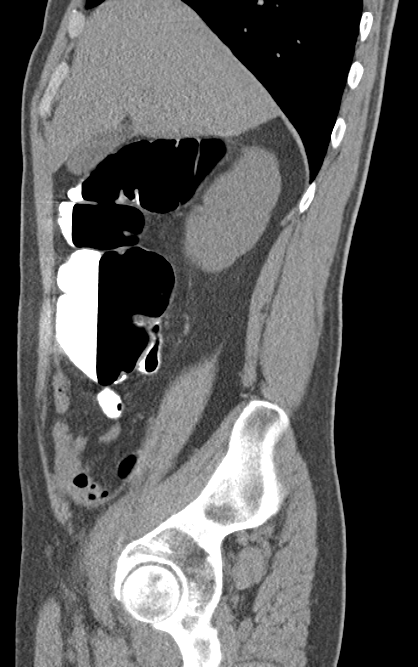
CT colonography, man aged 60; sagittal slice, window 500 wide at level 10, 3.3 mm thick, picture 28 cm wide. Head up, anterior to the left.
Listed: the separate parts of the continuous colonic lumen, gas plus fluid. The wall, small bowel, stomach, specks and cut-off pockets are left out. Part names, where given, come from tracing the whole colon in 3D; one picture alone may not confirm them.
Boxes give (left top right bottom), outlines (x y x y ...) and points (x y), in pixels.
The fluid lies against the front wall of the bowel, so the patient is prone (face down).
The plane lies 6 cm right of the midline. 3 separate pieces of colon lumen.
| Part | Place | Width | Content |
| --- | --- | --- | --- |
| cecum near the ascending colon | (58 249 172 384) | 4.8 cm | fluid fills about 40%, tagged bright, near 920 HU, up to 30 mm deep, fluid at (58 253 103 378) |
| transverse colon near the hepatic flexure | outline (187 140 196 141 196 148 191 166 193 189 184 201 177 199 176 206 166 210 150 209 141 203 137 186 132 197 121 186 111 202 133 208 141 215 139 230 119 228 123 237 135 242 114 247 68 242 59 224 60 204 102 204 98 199 70 198 72 188 82 186 107 158 134 143 174 141 172 146 178 149 180 142) | 3.7 cm | about 10% fluid, tagged (920 HU), up to 11 mm deep, fluid at (68 186 84 199) and (59 203 74 244) |
| hepatic flexure | outline (203 141 219 142 222 148 222 153 219 157 214 160 206 172 198 178 198 169 201 162 201 145) | 1.3 cm | filled with gas |